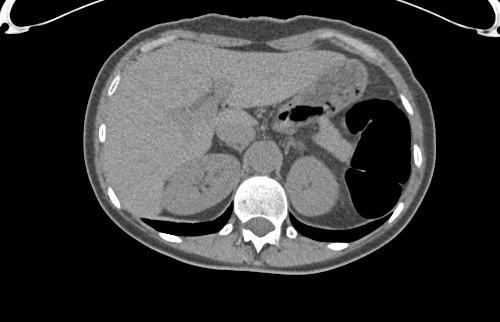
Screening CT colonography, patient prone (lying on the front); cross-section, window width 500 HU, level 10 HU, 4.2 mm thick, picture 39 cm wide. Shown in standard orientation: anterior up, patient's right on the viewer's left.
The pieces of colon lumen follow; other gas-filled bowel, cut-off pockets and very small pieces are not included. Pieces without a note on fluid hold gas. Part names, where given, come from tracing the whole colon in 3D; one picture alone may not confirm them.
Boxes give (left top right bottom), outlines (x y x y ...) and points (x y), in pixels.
Height: about 15 cm above the top of the iliac crests. Colon lumen: one piece.
1. Left colic (splenic) flexure, on the patient's left: (346 101 409 216); 3.9 cm wide.
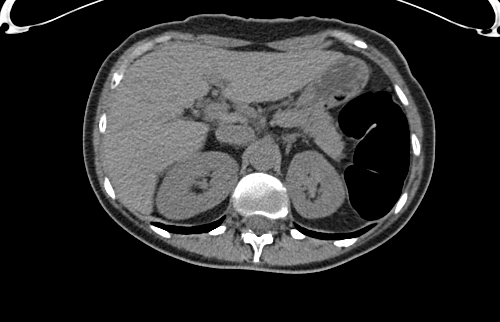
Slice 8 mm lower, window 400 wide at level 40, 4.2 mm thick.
The open lumen of the colon shows in one place.
1. Left colic (splenic) flexure running into the transverse colon, on the patient's left: (341 92 408 218); 3.5 cm wide; gas-filled; some tagged residue lies along the wall.
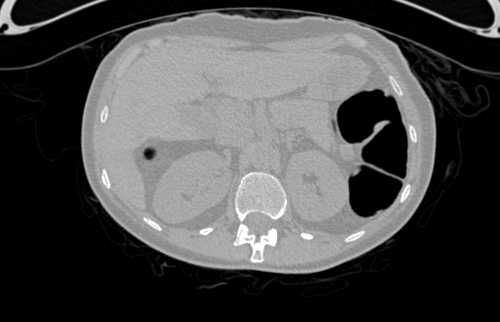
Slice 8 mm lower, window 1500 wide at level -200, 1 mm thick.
Colon lumen: 2 pieces.
1. Left colic (splenic) flexure running into the transverse colon, on the patient's left: outline (374 90 380 90 385 97 392 97 399 112 406 136 403 177 366 161 362 156 363 148 391 122 389 119 377 121 372 131 360 141 349 142 341 133 337 115 340 106 358 93); 2.9 cm wide.
2. Descending colon running into the left colic (splenic) flexure, on the patient's left: (349 166 401 216); 3.1 cm wide.